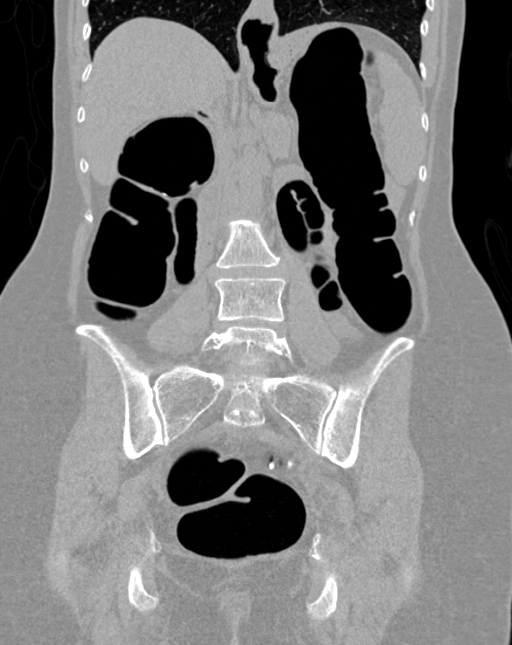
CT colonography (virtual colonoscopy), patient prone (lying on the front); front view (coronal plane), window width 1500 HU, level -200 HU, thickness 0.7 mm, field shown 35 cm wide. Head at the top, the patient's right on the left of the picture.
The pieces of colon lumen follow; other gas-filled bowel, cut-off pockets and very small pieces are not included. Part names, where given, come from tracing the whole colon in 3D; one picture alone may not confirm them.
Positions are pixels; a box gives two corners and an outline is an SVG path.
Colon lumen: 6 pieces.
1. Ascending colon near the right colic (hepatic) flexure, on the patient's right: x1=88 y1=179 x2=174 y2=306; 5.1 cm wide; no fluid.
2. Ascending colon near the cecum, on the patient's right: outline M98 303H104L108 306L131 310L134 313V315L121 317L120 319H117L116 317H112L102 312L98 308Z; 0.8 cm wide; filled with gas.
3. Right colic (hepatic) flexure, on the patient's right: x1=119 y1=117 x2=213 y2=196; 4.9 cm wide; gas only.
4. Rectosigmoid region: x1=167 y1=451 x2=244 y2=505; 3.4 cm wide; no fluid.
5. Rectum, near the midline: x1=177 y1=475 x2=304 y2=557; 4.1 cm wide; filled with gas.
6. Descending colon near the splenic flexure, on the patient's left: outline M337 28L350 30L361 50L358 74L364 85L369 134L383 173L381 189L372 194H384L386 204L377 210H389L394 218L392 233L372 240H392L401 268L391 275L394 279L403 275L410 289L409 312L401 326L390 331L371 327L341 287L336 261L340 235L333 227L335 208L320 196L299 151V117L290 97L294 69L316 36Z; 4.9 cm wide; filled with gas.